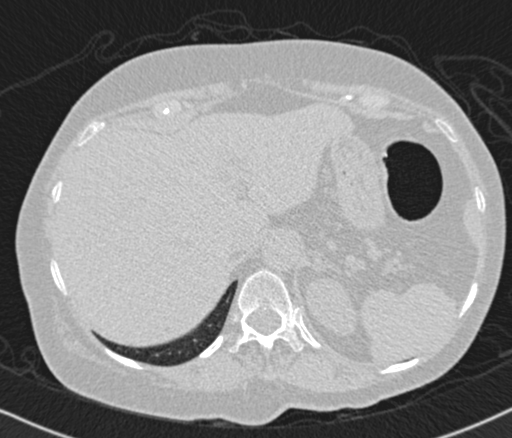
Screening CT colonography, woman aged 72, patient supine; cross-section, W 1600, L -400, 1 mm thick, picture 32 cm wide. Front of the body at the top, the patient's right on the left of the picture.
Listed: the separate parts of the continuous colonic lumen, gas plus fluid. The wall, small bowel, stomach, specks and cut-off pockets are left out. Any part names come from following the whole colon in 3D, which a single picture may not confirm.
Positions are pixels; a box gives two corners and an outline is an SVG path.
Level: about 16 cm above the top of the iliac crests. The open lumen of the colon shows in one place.
| Part | Side | Place | Width | Content |
| --- | --- | --- | --- | --- |
| colonic loop | on the patient's left | x1=384 y1=142 x2=441 y2=219 | 3.3 cm | filled with gas |